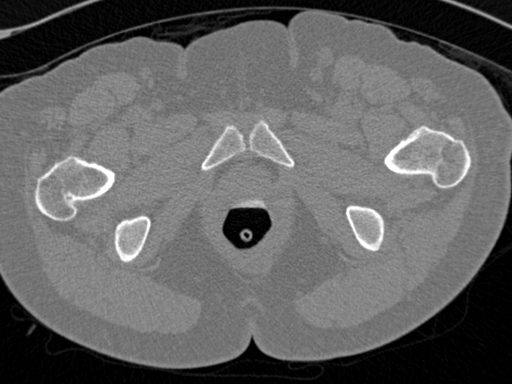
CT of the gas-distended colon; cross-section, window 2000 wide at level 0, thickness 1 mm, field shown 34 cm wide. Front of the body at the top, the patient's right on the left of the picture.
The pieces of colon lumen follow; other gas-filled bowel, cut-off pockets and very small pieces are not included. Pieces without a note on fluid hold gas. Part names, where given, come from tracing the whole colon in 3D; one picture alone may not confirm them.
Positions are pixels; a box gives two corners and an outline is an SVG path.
Position: prone, as the fluid layers on the anterior side.
The slice lies about 16 cm below the iliac crests. One piece of colon lumen.
| Part | Place | Width | Content |
| --- | --- | --- | --- |
| rectum | outline M256 199L266 205L270 225L256 243L252 245L256 241V238L253 237V232L247 227L242 228L238 233L237 241L242 246H250L238 247L225 235L223 230L224 223L232 209V205Z | 1.9 cm | fluid fills about 20%, tagged (360 HU), up to 9 mm deep, fluid at x1=231 y1=199 x2=267 y2=211 |